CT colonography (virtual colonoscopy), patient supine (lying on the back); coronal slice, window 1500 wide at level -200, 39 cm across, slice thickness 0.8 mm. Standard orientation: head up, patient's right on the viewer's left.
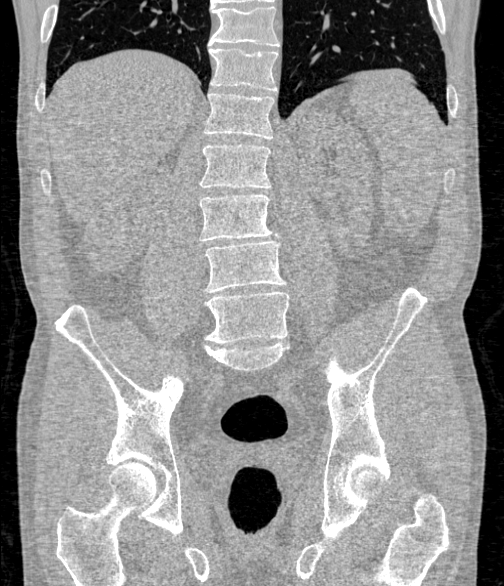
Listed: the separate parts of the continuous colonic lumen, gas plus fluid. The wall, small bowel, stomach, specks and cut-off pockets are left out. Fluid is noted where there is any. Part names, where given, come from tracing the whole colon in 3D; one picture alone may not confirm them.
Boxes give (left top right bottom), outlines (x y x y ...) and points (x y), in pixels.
Colon lumen: 2 pieces.
1. Colon, near the midline: (221 395 286 442); 3.3 cm wide.
2. Rectum, near the midline: (229 467 280 533); 3.8 cm wide.